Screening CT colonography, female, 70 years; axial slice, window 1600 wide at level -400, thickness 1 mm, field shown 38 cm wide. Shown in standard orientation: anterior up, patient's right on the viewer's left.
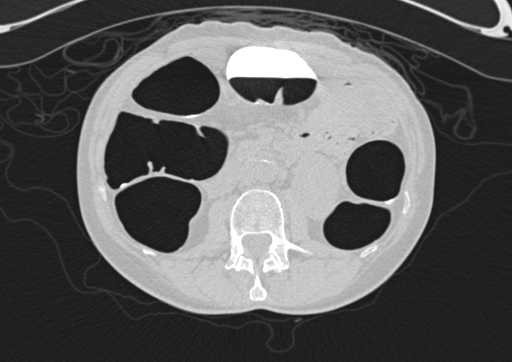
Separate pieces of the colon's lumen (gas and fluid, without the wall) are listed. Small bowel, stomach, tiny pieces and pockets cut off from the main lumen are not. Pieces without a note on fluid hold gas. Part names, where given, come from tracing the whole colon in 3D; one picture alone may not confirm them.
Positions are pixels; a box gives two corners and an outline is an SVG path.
Patient prone (lying on the front): fluid settles along the front wall.
Height: about 8 cm above the iliac crests. Colon lumen: 6 pieces.
Transverse colon running into the right colic (hepatic) flexure, on the patient's right, at x1=105 y1=112 x2=226 y2=188: 3.5 cm wide. Ascending colon near the right colic (hepatic) flexure, on the patient's right, at x1=115 y1=177 x2=200 y2=251: 5.0 cm wide. Transverse colon, on the patient's right, at x1=132 y1=57 x2=218 y2=114: 4.1 cm wide. Transverse colon, near the midline, at x1=228 y1=47 x2=318 y2=103: 3.8 cm wide, fluid fills about 60%, tagged bright, near 1080 HU, up to 24 mm deep, fluid at x1=228 y1=47 x2=318 y2=78. Descending colon, on the patient's left, at x1=324 y1=202 x2=389 y2=248: 3.3 cm wide. Transverse colon, on the patient's left, at x1=346 y1=141 x2=404 y2=200: 4.1 cm wide.